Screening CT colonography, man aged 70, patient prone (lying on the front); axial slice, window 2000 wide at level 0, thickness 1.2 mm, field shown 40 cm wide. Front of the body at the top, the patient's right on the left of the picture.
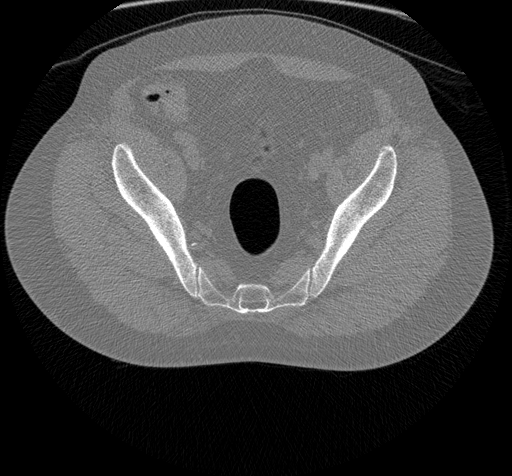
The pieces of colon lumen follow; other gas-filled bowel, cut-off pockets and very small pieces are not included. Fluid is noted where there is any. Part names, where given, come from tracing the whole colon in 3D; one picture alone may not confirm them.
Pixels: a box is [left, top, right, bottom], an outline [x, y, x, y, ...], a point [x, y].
Level: about 9 cm below the iliac crests. Colon lumen: one piece.
| Part | Side | Place | Width |
| --- | --- | --- | --- |
| rectum near the sigmoid colon | near the midline | [230, 179, 279, 253] | 3.7 cm |